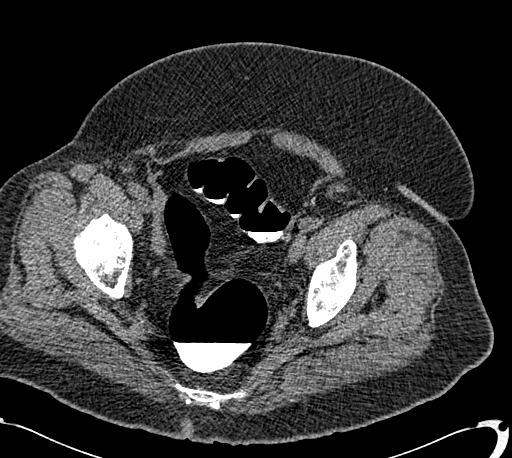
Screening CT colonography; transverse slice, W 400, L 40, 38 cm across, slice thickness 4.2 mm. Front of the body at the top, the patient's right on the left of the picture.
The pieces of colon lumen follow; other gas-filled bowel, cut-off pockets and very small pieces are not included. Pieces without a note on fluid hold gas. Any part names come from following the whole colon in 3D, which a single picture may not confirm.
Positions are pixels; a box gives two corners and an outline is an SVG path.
Patient supine: fluid settles along the back wall.
Level: about 11 cm below the iliac crests. The open lumen of the colon shows in 3 places.
1. Colonic loop, on the patient's right: x1=166 y1=199 x2=208 y2=268; 2.7 cm wide.
2. Colonic loop: x1=171 y1=281 x2=266 y2=371; 4.7 cm wide; fluid fills about 30%, tagged bright, near 890 HU, up to 24 mm deep, fluid at x1=174 y1=340 x2=250 y2=371.
3. Colonic loop, near the midline: outline M227 159L243 161L251 169L253 175L244 186L246 191L257 181L264 185L265 196L255 207L258 215L270 203L286 217L287 221L275 239L258 241L242 227L240 219L243 213L231 212L226 206L231 194L229 191L222 197L213 198L206 195L203 181L199 183L200 190L192 184V167L211 161L224 163Z; 2.3 cm wide; about 10% fluid, contrast-tagged, about 1000 HU, up to 10 mm deep, fluid at x1=247 y1=229 x2=281 y2=241.